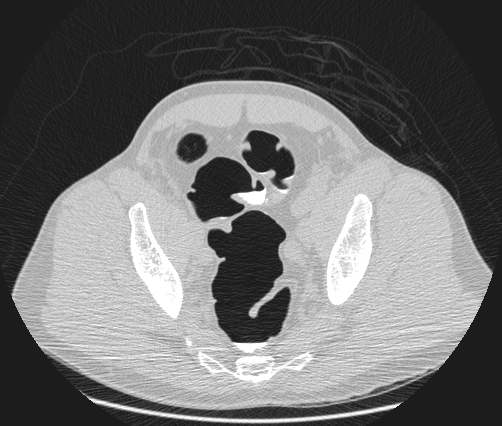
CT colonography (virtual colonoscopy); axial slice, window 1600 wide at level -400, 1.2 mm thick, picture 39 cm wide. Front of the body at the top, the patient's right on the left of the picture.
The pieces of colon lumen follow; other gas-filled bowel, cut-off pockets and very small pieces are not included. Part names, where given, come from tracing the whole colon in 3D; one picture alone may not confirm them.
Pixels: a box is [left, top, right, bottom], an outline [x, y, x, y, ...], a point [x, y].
The fluid lies against the posterior wall of the bowel, so the patient is supine (face up).
The slice lies about 10 cm below the iliac crests. 4 separate pieces of colon lumen.
1. Cecum, on the patient's right: [178, 134, 206, 161]; 1.8 cm wide; no fluid.
2. Sigmoid colon, near the midline: outline [219, 157, 240, 164, 249, 174, 253, 191, 258, 181, 265, 190, 264, 200, 251, 203, 233, 192, 229, 197, 243, 205, 242, 209, 231, 215, 218, 215, 203, 220, 188, 194, 196, 191, 192, 185, 200, 168]; 3.1 cm wide; about 10% fluid, tagged (980 HU), up to 12 mm deep, fluid at [236, 189, 265, 203].
3. Stretch from the rectum to the sigmoid colon, near the midline: [208, 211, 289, 351]; 4.2 cm wide; a little fluid, contrast-tagged, about 900 HU, up to 10 mm deep, fluid at [233, 339, 268, 351].
4. Sigmoid colon, near the midline: outline [252, 131, 261, 131, 276, 137, 278, 141, 274, 149, 278, 152, 283, 148, 289, 152, 293, 164, 292, 173, 279, 180, 282, 190, 286, 192, 282, 193, 278, 190, 280, 187, 274, 182, 276, 171, 273, 168, 257, 171, 244, 158, 243, 152, 252, 149, 247, 138]; 2.1 cm wide; gas-filled; some tagged residue lies along the wall.